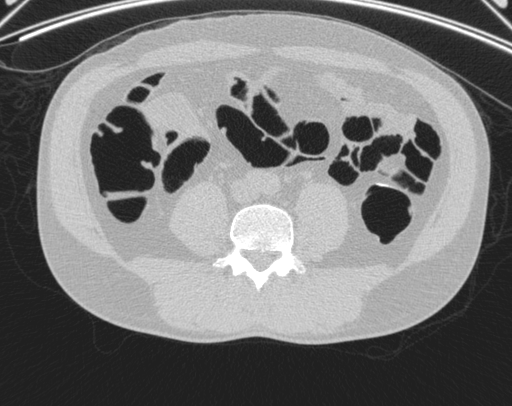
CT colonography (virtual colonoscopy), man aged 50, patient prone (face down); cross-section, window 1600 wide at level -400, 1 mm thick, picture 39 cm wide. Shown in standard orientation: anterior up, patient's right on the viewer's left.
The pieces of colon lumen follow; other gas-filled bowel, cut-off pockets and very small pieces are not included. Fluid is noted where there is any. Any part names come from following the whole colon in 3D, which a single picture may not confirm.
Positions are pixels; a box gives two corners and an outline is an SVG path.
Level: about 1 cm above the top of the iliac crests. Colon lumen: 3 pieces.
1. Cecum near the ascending colon, on the patient's right: x1=91 y1=107 x2=159 y2=192; 3.5 cm wide.
2. Upper cecum or lowest ascending colon, on the patient's right: x1=108 y1=198 x2=145 y2=221; 1.7 cm wide.
3. Descending colon, on the patient's left: x1=362 y1=186 x2=409 y2=243; 3.3 cm wide.
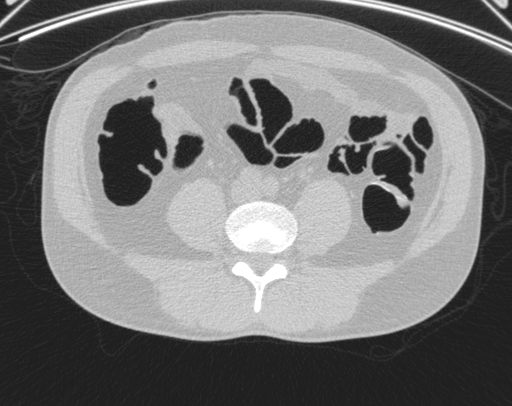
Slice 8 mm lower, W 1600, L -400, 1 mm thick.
The open lumen of the colon shows in 3 places.
1. Cecum near the ascending colon, on the patient's right: x1=98 y1=97 x2=166 y2=205; 3.5 cm wide.
2. Descending colon, on the patient's left: x1=363 y1=185 x2=409 y2=232; 2.6 cm wide.
3. Junction of the sigmoid and descending colon, on the patient's left: outline M394 146L409 159L410 164L407 174L411 178L408 184L412 190L411 198L397 185L383 180L382 179L387 176L385 173L376 174L373 169L375 153L388 150Z; 2.1 cm wide.
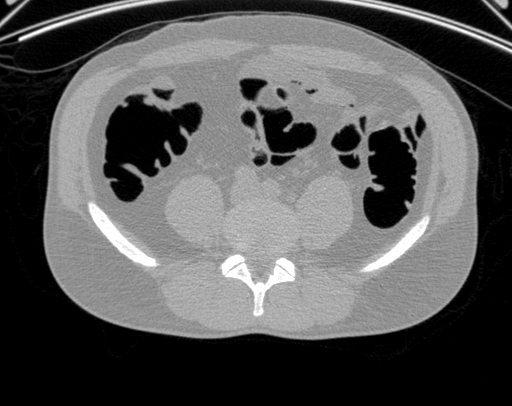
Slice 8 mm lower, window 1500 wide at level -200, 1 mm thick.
The open lumen of the colon shows in 2 places.
1. Cecum near the ascending colon, on the patient's right: outline M138 96H142L144 105L169 115L184 105L195 104L200 108V116L193 131L178 125L185 140L181 153H175L167 139L163 141L169 162L164 166L156 157L153 167L157 170L153 175L130 162L119 164L137 177L142 187L134 198L124 200L111 185L119 180L106 176L104 171L108 162L106 131L115 110L127 107L129 97Z; 4.3 cm wide.
2. Junction of the sigmoid and descending colon, on the patient's left: x1=364 y1=127 x2=415 y2=227; 2.9 cm wide.